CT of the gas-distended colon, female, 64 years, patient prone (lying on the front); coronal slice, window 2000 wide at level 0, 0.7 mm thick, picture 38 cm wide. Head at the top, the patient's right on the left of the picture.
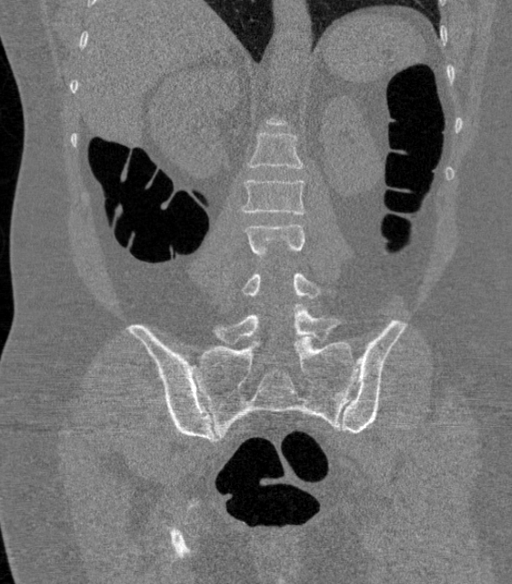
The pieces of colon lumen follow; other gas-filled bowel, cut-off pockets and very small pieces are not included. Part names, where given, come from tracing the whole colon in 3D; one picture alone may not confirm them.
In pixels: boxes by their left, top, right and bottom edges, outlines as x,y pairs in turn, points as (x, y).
5 separate pieces of colon lumen.
1. Transverse colon running into the hepatic flexure, on the patient's right: outline (96,137,128,149,119,174,121,183,128,177,133,149,139,148,155,166,143,189,149,189,159,170,171,182,172,190,159,205,161,210,182,191,205,212,207,229,195,249,181,253,169,244,169,258,150,262,131,252,134,230,125,246,120,243,115,231,124,213,123,205,117,203,110,221,108,197,89,160,90,143); 3.4 cm wide; gas only.
2. Rectum, near the midline: outline (252,438,269,441,283,472,276,477,260,477,259,486,289,485,318,503,318,510,304,522,249,525,227,510,233,494,222,493,217,488,218,475,240,446); 2.9 cm wide; gas-filled, no fluid.
3. Upper rectum or lowest sigmoid colon: (l=282, t=431, r=327, b=481); 2.5 cm wide; gas-filled, no fluid.
4. Descending colon, on the patient's left: (l=382, t=215, r=409, b=250); 1.7 cm wide; gas only.
5. Descending colon near the splenic flexure, on the patient's left: (l=385, t=65, r=443, b=211); 3.6 cm wide; no fluid.